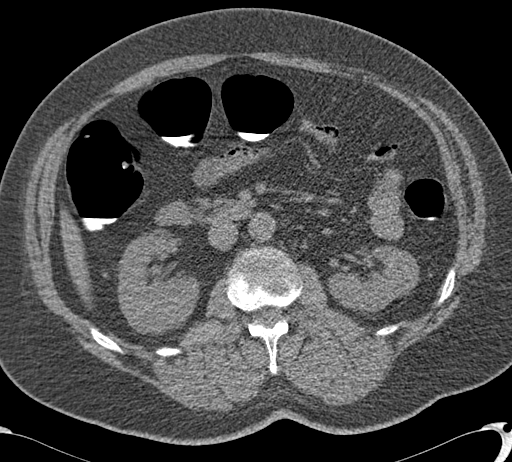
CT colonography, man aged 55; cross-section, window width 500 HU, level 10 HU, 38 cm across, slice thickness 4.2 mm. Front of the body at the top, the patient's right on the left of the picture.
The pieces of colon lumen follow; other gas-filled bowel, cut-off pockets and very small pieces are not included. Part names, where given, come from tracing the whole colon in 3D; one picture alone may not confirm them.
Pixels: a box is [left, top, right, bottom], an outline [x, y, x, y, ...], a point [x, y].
The fluid lies against the posterior wall of the bowel, so the patient is supine (face up).
Height: about 10 cm above the iliac crests. 4 separate pieces of colon lumen.
1. Ascending colon, on the patient's right: [68, 121, 141, 227]; 4.2 cm wide; fluid fills about 5%, tagged (600 HU), up to 10 mm deep, fluid at [84, 215, 115, 227].
2. Transverse colon, on the patient's right: [152, 79, 210, 144]; 3.9 cm wide; fluid fills about 5%, tagged bright, near 910 HU, up to 8 mm deep, fluid at [162, 134, 188, 144].
3. Transverse colon, near the midline: [222, 77, 292, 139]; 3.6 cm wide; about 5% fluid, contrast-tagged, about 1390 HU, up to 7 mm deep, fluid at [240, 131, 266, 139].
4. Descending colon, on the patient's left: [406, 180, 442, 215]; 2.2 cm wide; filled with gas.